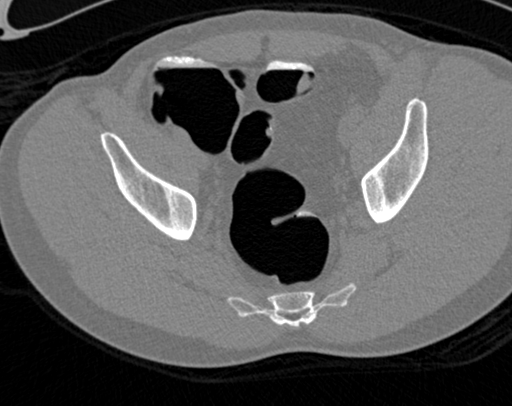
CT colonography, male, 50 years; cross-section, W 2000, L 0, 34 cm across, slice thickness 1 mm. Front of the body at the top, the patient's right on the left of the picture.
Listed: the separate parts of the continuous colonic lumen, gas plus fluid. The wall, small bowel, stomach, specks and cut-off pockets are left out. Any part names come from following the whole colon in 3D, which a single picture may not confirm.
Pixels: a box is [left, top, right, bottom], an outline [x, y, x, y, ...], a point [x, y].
The fluid lies against the anterior wall of the bowel, so the patient is prone (face down).
Height: about 10 cm below the iliac crests. The open lumen of the colon shows in 5 places.
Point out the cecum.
On the patient's right, [152, 55, 238, 153], 4.4 cm wide, 10% of it is fluid, tagged bright, near 480 HU, up to 11 mm deep, fluid at [154, 55, 215, 71]; near the midline, [230, 70, 244, 87], 0.6 cm wide, no fluid.
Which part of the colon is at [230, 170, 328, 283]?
Sigmoid colon near the rectum, 4.0 cm wide, filled with gas.
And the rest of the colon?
Sigmoid colon, near the midline, [231, 111, 269, 162], 2.1 cm wide, filled with gas.
Sigmoid colon, near the midline, [257, 61, 312, 101], 2.3 cm wide, fluid fills about 25%, contrast-tagged, about 810 HU, up to 8 mm deep, fluid at [264, 61, 311, 72].